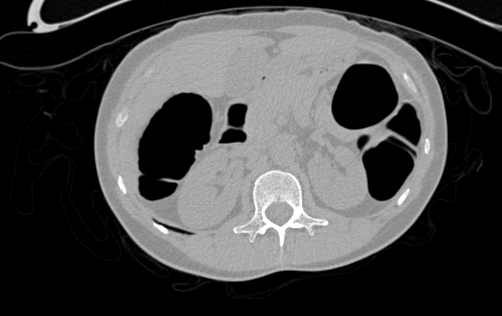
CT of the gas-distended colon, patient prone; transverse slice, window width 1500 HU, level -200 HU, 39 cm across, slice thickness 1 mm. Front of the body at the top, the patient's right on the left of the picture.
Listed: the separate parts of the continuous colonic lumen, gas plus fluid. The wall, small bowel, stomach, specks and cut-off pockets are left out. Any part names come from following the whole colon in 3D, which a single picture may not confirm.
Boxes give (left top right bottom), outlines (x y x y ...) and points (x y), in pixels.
The slice lies about 12 cm above the top of the iliac crests. Colon lumen: 4 pieces.
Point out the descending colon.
On the patient's left, (363 137 414 199), 3.4 cm wide, gas-filled, no fluid.
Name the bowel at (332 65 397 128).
Transverse colon near the left colic (splenic) flexure, 4.5 cm wide, gas-filled, no fluid.
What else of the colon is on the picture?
Hepatic flexure, on the patient's right, (139 93 211 199), 4.2 cm wide, no fluid.
Left colic (splenic) flexure, on the patient's left, outline (405 104 408 104 413 108 415 111 415 116 418 120 420 132 416 144 406 138 404 135 387 126 387 124 398 114), 1.9 cm wide, gas-filled, no fluid.